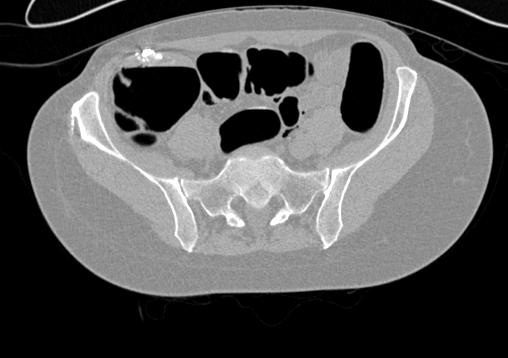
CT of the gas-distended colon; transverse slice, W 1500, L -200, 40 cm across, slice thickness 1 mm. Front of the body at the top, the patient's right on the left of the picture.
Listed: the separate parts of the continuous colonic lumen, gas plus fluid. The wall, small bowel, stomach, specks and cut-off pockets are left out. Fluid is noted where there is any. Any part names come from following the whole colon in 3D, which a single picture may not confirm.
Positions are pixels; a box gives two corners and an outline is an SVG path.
The fluid lies against the front wall of the bowel, so the patient is prone (lying on the front).
Level: about 5 cm below the iliac crests. The open lumen of the colon shows in 7 places.
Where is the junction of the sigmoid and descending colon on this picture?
On the patient's left, x1=341 y1=43 x2=382 y2=131, 3.0 cm wide.
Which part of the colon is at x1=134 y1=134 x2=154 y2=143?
Upper cecum or lowest ascending colon, 0.7 cm wide.
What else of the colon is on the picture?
Cecum, on the patient's right, x1=113 y1=49 x2=199 y2=130, 5.1 cm wide, 20% of it is fluid, near 150 HU, up to 16 mm deep, fluid at x1=124 y1=49 x2=189 y2=68.
Cecum near the ascending colon, on the patient's right, x1=115 y1=113 x2=136 y2=130, 0.9 cm wide.
Transverse colon, on the patient's right, x1=197 y1=49 x2=240 y2=98, 2.8 cm wide, a little fluid, up to 4 mm deep, fluid at x1=223 y1=49 x2=234 y2=53.
Sigmoid colon, near the midline, x1=220 y1=110 x2=279 y2=152, 2.5 cm wide.
Transverse colon, near the midline, x1=245 y1=49 x2=304 y2=95, 3.1 cm wide.